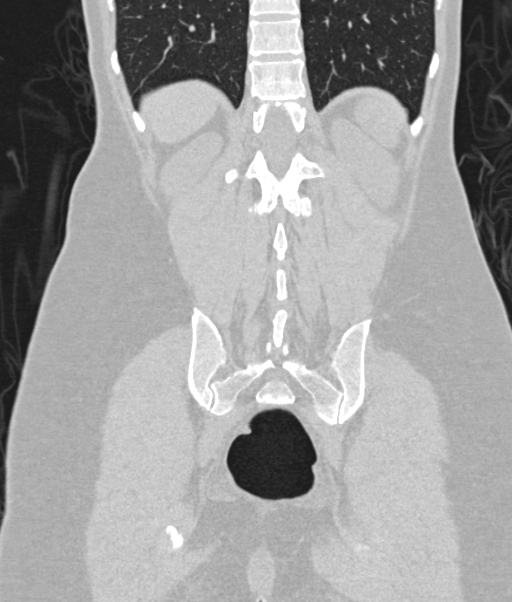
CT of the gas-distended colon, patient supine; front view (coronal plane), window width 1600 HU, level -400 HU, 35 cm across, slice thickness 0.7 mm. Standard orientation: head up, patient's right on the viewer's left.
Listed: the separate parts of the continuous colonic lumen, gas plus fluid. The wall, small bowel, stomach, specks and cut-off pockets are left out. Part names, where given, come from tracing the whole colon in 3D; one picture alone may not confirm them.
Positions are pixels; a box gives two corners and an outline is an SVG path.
One piece of colon lumen.
| Part | Side | Place | Width | Content |
| --- | --- | --- | --- | --- |
| rectum | near the midline | x1=227 y1=410 x2=315 y2=498 | 5.0 cm | gas only |